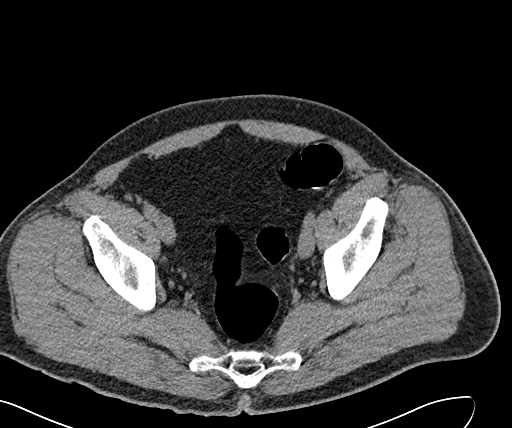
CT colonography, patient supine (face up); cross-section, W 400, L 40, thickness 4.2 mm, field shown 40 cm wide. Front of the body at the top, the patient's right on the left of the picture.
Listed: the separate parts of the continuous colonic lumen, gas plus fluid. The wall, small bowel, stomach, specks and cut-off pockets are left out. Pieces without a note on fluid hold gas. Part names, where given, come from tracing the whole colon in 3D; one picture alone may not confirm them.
In pixels: boxes by their left, top, right and bottom edges, outlines as x,y pairs in turn, points as (x, y).
The slice lies about 11 cm below the top of the iliac crests. 4 separate pieces of colon lumen.
Upper rectum or lowest sigmoid colon, near the midline, at (l=217, t=242, r=238, b=282): 1.4 cm wide. Rectum near the sigmoid colon, near the midline, at (l=217, t=287, r=276, b=340): 3.8 cm wide. Sigmoid colon, near the midline, at (l=258, t=229, r=283, b=261): 1.9 cm wide. Sigmoid colon, on the patient's left, at (l=286, t=145, r=341, b=186): 2.7 cm wide.